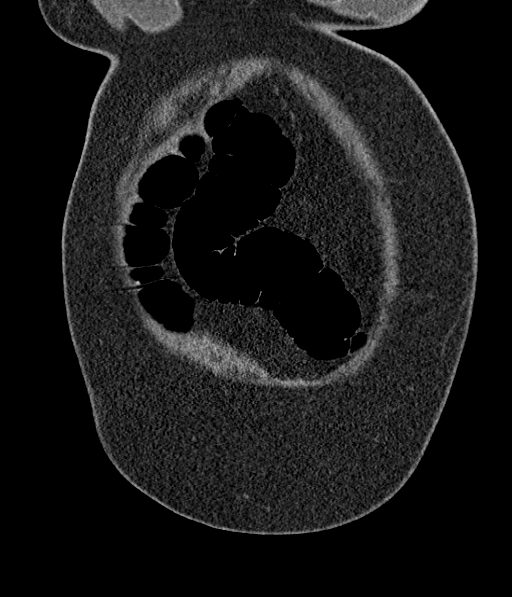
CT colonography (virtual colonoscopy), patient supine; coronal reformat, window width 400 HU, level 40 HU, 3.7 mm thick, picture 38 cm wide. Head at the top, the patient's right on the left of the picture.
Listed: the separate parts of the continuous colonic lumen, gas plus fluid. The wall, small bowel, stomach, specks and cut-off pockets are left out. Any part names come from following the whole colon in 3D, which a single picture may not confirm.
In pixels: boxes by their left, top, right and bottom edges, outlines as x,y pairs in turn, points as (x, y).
Colon lumen: 7 pieces.
Loop of colon, on the patient's right, at (l=127, t=228, r=166, b=264): 2.5 cm wide, filled with gas. Loop of colon, on the patient's right, at (l=134, t=207, r=163, b=225): 1.3 cm wide, gas-filled, no fluid. Loop of colon, on the patient's right, at (l=137, t=270, r=156, b=279): 0.7 cm wide, gas only. Loop of colon, on the patient's right, at (l=143, t=157, r=196, b=206): 3.0 cm wide, filled with gas. Loop of colon, on the patient's right, at (l=145, t=281, r=190, b=324): 2.3 cm wide, gas-filled, no fluid. Loop of colon, on the patient's left, at outline (242,108,287,142,292,166,283,182,268,183,279,193,273,209,209,251,219,258,232,248,236,258,240,241,265,228,306,242,321,263,315,274,329,269,357,307,358,322,341,337,348,342,341,354,317,356,298,343,291,325,275,314,282,301,266,306,261,288,249,303,239,297,212,299,180,269,174,249,177,218,193,197,204,201,197,189,206,175,221,178,210,170,213,158,235,155,215,151,213,141): 4.8 cm wide, gas-filled, no fluid. Loop of colon, near the midline, at outline (234,101,239,102,239,105,233,112,229,121,215,133,211,133,208,127,208,121,211,112,222,103): 1.4 cm wide, gas-filled, no fluid.